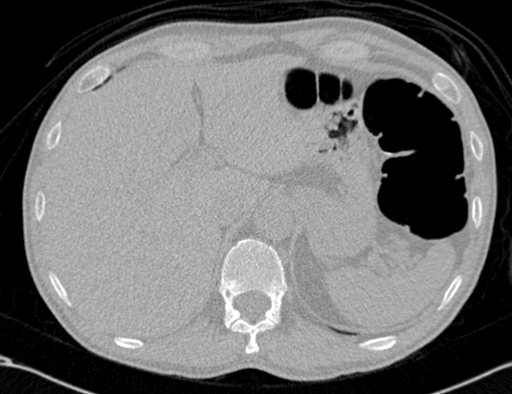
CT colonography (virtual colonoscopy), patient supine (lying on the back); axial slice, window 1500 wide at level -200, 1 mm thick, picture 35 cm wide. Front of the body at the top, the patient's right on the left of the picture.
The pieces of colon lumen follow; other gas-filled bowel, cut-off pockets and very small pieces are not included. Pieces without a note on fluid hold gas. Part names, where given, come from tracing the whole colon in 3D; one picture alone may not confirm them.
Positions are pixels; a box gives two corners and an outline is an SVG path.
Level: about 15 cm above the top of the iliac crests. Colon lumen: 4 pieces.
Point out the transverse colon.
On the patient's left, x1=286 y1=69 x2=316 y2=108, 2.0 cm wide; on the patient's left, x1=319 y1=74 x2=339 y2=103, 1.3 cm wide; on the patient's left, x1=343 y1=82 x2=351 y2=98, 0.6 cm wide.
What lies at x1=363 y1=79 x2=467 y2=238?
Descending colon running into the left colic (splenic) flexure, 4.9 cm wide.